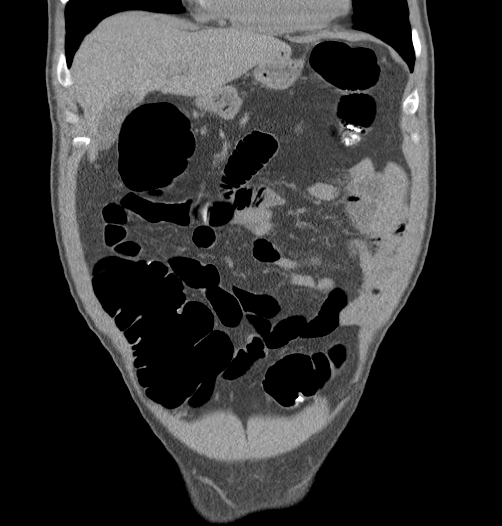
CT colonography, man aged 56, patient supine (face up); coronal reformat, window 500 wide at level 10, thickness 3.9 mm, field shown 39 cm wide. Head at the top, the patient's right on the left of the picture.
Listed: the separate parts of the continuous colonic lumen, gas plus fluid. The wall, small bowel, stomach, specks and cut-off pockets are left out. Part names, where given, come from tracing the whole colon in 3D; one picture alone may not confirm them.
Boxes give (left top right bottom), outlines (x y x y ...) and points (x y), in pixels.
The open lumen of the colon shows in 7 places.
1. Ascending colon near the cecum, on the patient's right: outline (107 259 161 265 166 270 161 276 164 279 172 275 180 283 183 300 174 309 177 315 190 302 201 304 210 312 210 330 192 348 214 332 228 339 231 355 212 378 210 390 201 402 192 399 205 379 173 406 148 394 148 390 153 391 152 386 142 384 138 372 149 364 135 363 139 348 134 346 143 337 139 335 131 342 125 334 144 313 138 313 121 329 116 318 123 305 120 303 112 315 95 291 93 279 113 264 96 267); 4.1 cm wide; filled with gas.
2. Hepatic flexure running into the ascending colon, on the patient's right: (119 103 193 189); 5.1 cm wide; gas only.
3. Transverse colon, near the midline: (211 206 228 222); 1.1 cm wide; no fluid.
4. Sigmoid colon, on the patient's left: (264 354 328 404); 2.7 cm wide; gas only.
5. Left colic (splenic) flexure, on the patient's left: (311 43 377 89); 3.0 cm wide; gas only.
6. Sigmoid colon, on the patient's left: (333 347 343 362); 0.6 cm wide; gas-filled, no fluid.
7. Left colic (splenic) flexure running into the transverse colon, on the patient's left: (340 95 373 125); 2.1 cm wide; gas-filled; some tagged residue lies along the wall.